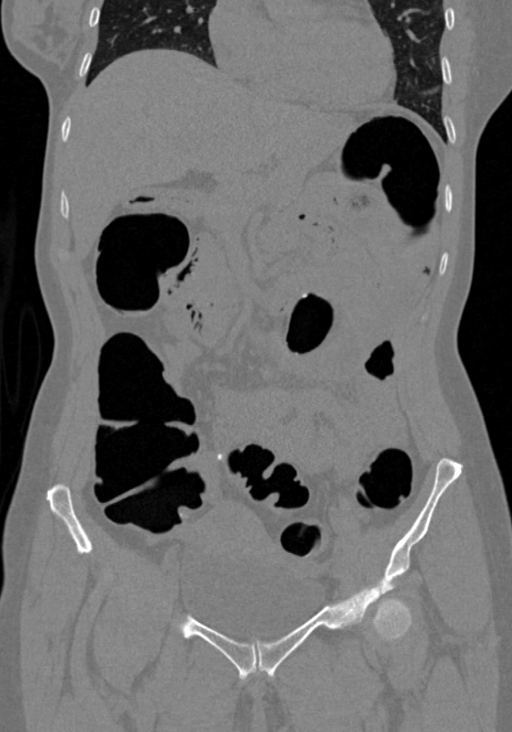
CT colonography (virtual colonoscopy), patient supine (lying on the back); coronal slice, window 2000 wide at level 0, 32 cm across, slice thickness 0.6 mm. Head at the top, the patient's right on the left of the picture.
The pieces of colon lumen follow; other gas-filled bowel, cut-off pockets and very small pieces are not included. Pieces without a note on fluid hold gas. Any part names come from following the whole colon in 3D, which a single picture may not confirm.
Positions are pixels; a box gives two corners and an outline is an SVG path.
Colon lumen: 7 pieces.
1. Stretch from the ascending colon to the cecum, on the patient's right: x1=95 y1=333 x2=203 y2=531; 4.0 cm wide.
2. Right colic (hepatic) flexure running into the ascending colon, on the patient's right: x1=97 y1=214 x2=188 y2=309; 4.1 cm wide.
3. Sigmoid colon, near the midline: outline M248 445H257L268 450L273 456L272 461L261 472L263 480L268 479L275 467L282 463L293 468L295 475L292 480L298 481V484L307 490V499L303 504L290 507L276 506L280 498L277 490L260 499L252 496L250 490L253 486L247 485L248 477L242 476L239 470L233 471L229 464L231 453L234 450L242 453Z; 1.7 cm wide.
4. Sigmoid colon, on the patient's left: x1=281 y1=523 x2=319 y2=554; 1.1 cm wide.
5. Transverse colon, on the patient's left: x1=287 y1=294 x2=331 y2=352; 2.4 cm wide.
6. Descending colon running into the left colic (splenic) flexure, on the patient's left: outline M388 116L414 124L436 161L438 181L433 214L421 227L405 222L384 190L382 182L392 170L390 164L382 163L374 177H354L344 167L343 150L351 134L374 119Z; 3.1 cm wide.
7. Junction of the sigmoid and descending colon, on the patient's left: x1=360 y1=449 x2=411 y2=507; 2.5 cm wide.